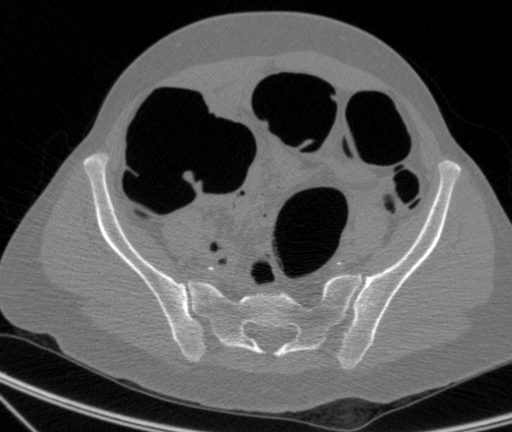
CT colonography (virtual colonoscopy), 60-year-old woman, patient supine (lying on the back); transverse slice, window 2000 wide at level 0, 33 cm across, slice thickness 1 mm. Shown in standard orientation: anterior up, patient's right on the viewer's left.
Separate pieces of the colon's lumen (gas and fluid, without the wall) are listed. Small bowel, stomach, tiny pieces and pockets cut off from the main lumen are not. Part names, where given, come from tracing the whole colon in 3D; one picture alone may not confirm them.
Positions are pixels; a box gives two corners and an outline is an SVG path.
Level: about 5 cm below the top of the iliac crests. 5 separate pieces of colon lumen.
1. Cecum near the ascending colon, on the patient's right: x1=123 y1=88 x2=255 y2=213; 5.1 cm wide; filled with gas.
2. Transverse colon, near the midline: x1=253 y1=73 x2=335 y2=151; 4.2 cm wide; gas-filled, no fluid.
3. Sigmoid colon near the rectum, on the patient's left: x1=275 y1=188 x2=346 y2=276; 4.1 cm wide; gas-filled, no fluid.
4. Transverse colon, on the patient's left: x1=346 y1=92 x2=409 y2=164; 3.3 cm wide; gas only.
5. Sigmoid-descending junction, on the patient's left: x1=395 y1=170 x2=417 y2=201; 1.4 cm wide; no fluid.